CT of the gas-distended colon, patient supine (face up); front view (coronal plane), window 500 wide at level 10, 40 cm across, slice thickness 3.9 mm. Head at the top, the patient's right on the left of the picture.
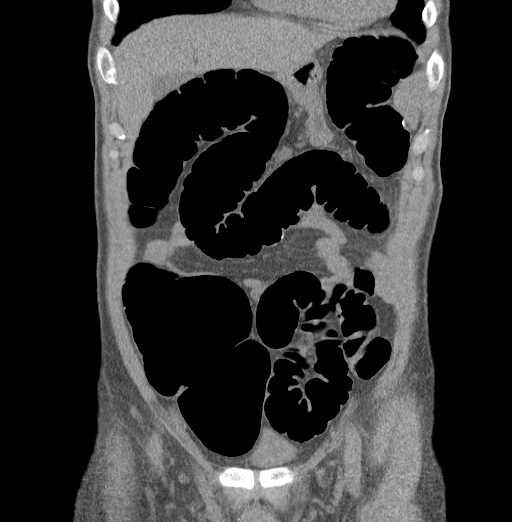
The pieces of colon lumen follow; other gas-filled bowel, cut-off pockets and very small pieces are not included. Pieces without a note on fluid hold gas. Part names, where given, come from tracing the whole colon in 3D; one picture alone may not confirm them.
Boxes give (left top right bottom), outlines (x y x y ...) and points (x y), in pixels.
9 separate pieces of colon lumen.
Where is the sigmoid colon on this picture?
Near the midline, outline (300 272 308 273 317 280 319 291 323 295 316 306 324 307 323 312 317 315 311 313 315 305 312 299 301 306 296 297 291 298 290 303 297 311 297 316 290 337 280 346 269 345 263 340 257 326 261 298 279 279), 3.1 cm wide; on the patient's left, outline (327 341 338 342 333 346 341 352 347 369 344 376 351 381 350 388 322 431 306 439 295 439 287 430 278 430 266 414 266 402 273 394 269 389 270 381 277 375 275 368 280 360 295 365 300 372 290 375 296 382 288 384 286 391 299 390 296 404 300 406 304 400 306 413 310 415 314 408 306 392 307 384 315 379 324 384 331 382 316 368 319 349), 2.5 cm wide; on the patient's left, (342 292 372 335), 1.7 cm wide; on the patient's left, (344 340 360 353), 0.7 cm wide; on the patient's left, outline (377 339 382 339 389 345 388 357 369 377 364 378 359 375 357 367 359 362 371 349 372 343), 1.5 cm wide.
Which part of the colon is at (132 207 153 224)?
Ascending colon, 1.2 cm wide.
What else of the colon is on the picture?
Cecum near the ascending colon, on the patient's right, (124 266 269 454), 7.7 cm wide.
Transverse colon running into the hepatic flexure, across the midline, outline (218 71 232 72 234 81 241 71 270 79 282 90 285 112 259 175 240 190 235 207 210 226 215 235 221 225 228 228 229 216 245 218 244 204 277 170 313 151 333 153 353 167 364 189 375 192 385 213 382 225 339 219 338 206 329 211 327 199 318 202 314 182 309 206 299 207 296 221 279 227 278 240 262 243 255 253 217 258 190 239 180 213 185 180 213 145 238 133 258 134 247 128 260 119 255 113 232 128 221 124 210 139 199 132 192 139 193 154 181 161 161 205 133 202 129 172 145 172 134 161 135 149 155 106 173 92 181 95 181 87 193 80 206 85 205 75), 4.1 cm wide.
Left colic (splenic) flexure running into the transverse colon, on the patient's left, outline (364 38 403 41 416 55 404 76 398 74 392 63 390 69 397 80 392 84 382 78 378 81 389 89 388 96 368 100 362 106 365 110 387 106 397 114 401 128 408 134 404 162 386 175 367 164 367 156 357 147 360 138 346 132 361 118 354 117 340 127 333 120 327 101 328 70 332 61 338 61 335 51 340 47 350 49 345 43 351 39 366 44), 3.9 cm wide.